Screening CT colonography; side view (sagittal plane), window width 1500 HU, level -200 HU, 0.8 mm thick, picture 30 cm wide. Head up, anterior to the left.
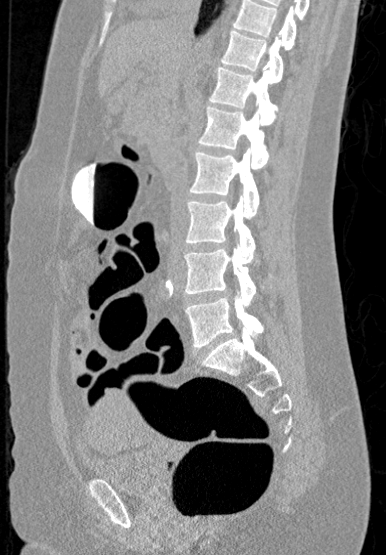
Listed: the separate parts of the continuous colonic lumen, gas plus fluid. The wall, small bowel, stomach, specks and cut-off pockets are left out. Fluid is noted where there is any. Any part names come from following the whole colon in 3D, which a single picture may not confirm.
Positions are pixels; a box gives two corners and an outline is an SVG path.
The fluid lies against the anterior wall of the bowel, so the patient is prone.
The plane lies 1 cm right of the midline. Colon lumen: 4 pieces.
1. Transverse colon: x1=71 y1=163 x2=137 y2=229; 4.5 cm wide; 35% of it is fluid, contrast-tagged, about 750 HU, up to 20 mm deep, fluid at x1=71 y1=163 x2=96 y2=222.
2. Sigmoid colon: x1=99 y1=294 x2=146 y2=350; 3.4 cm wide.
3. Stretch from the rectum to the sigmoid colon: x1=129 y1=377 x2=268 y2=440; 4.2 cm wide.
4. Rectum: x1=173 y1=441 x2=272 y2=515; 5.6 cm wide.